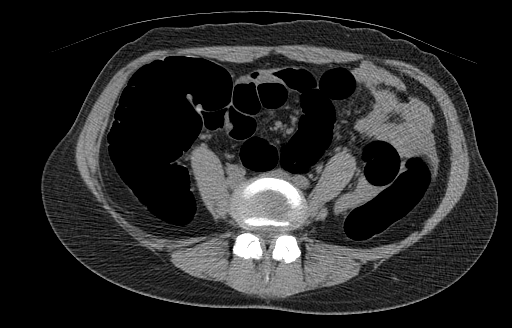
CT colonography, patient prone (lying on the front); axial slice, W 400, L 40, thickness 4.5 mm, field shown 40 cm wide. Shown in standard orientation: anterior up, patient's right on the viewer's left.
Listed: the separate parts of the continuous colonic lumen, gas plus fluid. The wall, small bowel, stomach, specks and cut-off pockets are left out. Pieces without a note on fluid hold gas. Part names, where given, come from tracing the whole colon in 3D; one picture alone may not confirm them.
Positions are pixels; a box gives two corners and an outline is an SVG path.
The slice lies at the iliac crests. 2 separate pieces of colon lumen.
Stretch from the ascending colon to the cecum, on the patient's right, at outline M167 58L207 61L224 70L230 79L229 100L219 107L209 109L195 102L191 91L183 96L199 117L200 128L189 146L167 164L184 168L187 174L186 192L194 205L192 214L181 222L158 215L139 197L115 164L109 141L114 123L122 122L115 116L117 109L129 108L120 102L123 92L138 86L129 83L131 79L145 66L156 61L164 64Z: 5.3 cm wide. Descending colon near the sigmoid colon, on the patient's left, at outline M411 162L419 163L427 175L425 187L417 201L383 229L364 238L350 236L345 225L351 213L390 188L411 169Z: 2.3 cm wide.